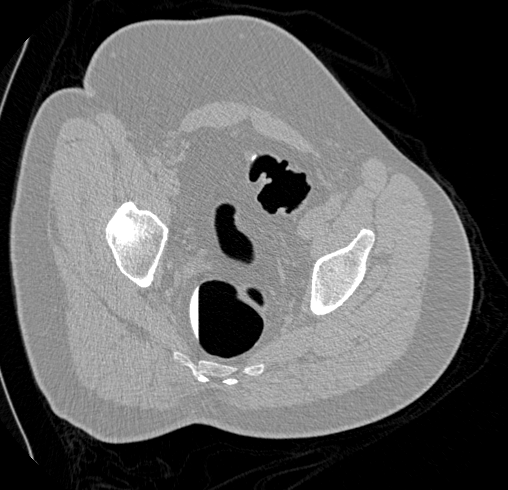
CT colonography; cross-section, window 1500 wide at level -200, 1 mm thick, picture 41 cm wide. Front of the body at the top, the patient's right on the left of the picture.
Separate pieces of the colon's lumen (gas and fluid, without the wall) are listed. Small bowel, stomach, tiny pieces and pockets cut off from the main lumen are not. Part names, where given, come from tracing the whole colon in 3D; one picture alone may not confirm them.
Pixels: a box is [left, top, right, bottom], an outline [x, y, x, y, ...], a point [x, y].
The fluid lies against the right wall of the bowel, so the patient is in right lateral decubitus (on the right side).
Level: about 12 cm below the iliac crests. The open lumen of the colon shows in 4 places.
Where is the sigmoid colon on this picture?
Near the midline, outline [223, 204, 228, 204, 233, 207, 233, 224, 251, 244, 252, 255, 249, 260, 250, 262, 230, 257, 220, 246, 215, 219, 217, 209], 2.1 cm wide, no fluid; near the midline, outline [265, 155, 278, 163, 286, 161, 284, 168, 286, 171, 305, 175, 309, 190, 297, 206, 289, 212, 286, 211, 286, 206, 279, 206, 273, 213, 270, 213, 257, 198, 265, 185, 272, 182, 272, 178, 266, 177, 267, 173, 262, 171, 252, 181, 249, 173, 255, 160], 2.8 cm wide, gas-filled; some tagged residue lies along the wall.
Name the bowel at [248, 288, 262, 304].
Rectosigmoid region, 0.8 cm wide, no fluid.
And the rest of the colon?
Rectum, [190, 280, 262, 357], 4.8 cm wide, 5% of it is fluid, tagged bright, near 940 HU, up to 7 mm deep, fluid at [190, 289, 198, 335].